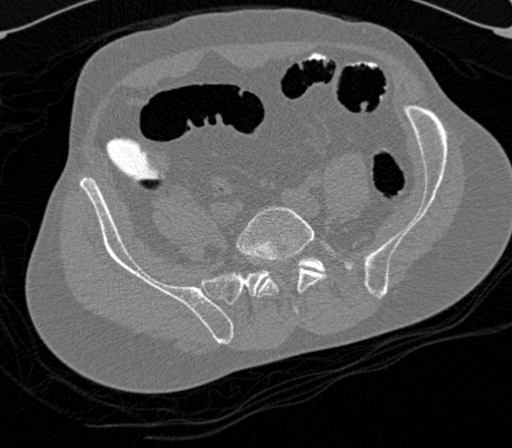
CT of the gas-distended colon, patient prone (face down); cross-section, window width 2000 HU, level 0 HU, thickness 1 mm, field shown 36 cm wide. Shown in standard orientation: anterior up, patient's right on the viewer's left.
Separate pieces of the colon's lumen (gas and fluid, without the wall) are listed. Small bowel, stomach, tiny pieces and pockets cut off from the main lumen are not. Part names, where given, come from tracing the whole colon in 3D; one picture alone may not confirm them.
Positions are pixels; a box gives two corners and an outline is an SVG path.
The slice lies about 5 cm below the top of the iliac crests. Colon lumen: 5 pieces.
Colonic loop, on the patient's right, at outline M137 143L140 146V149L146 153V158L150 166L154 168L160 176L159 178L155 179V181L157 182L156 183L154 179L152 180L153 184H151V186L145 184L142 179L137 178Z: 1.2 cm wide, fluid-filled, almost no gas, tagged bright, near 880 HU. Colonic loop, on the patient's right, at x1=140 y1=85 x2=263 y2=140: 3.1 cm wide, gas-filled, no fluid. Colonic loop, on the patient's left, at outline M313 54L322 55L326 58L321 60L324 69L333 63V69L328 71L331 77L326 82L323 79L313 81L296 97L286 95L282 89V80L287 71L295 64L302 71L307 58Z: 1.8 cm wide, fluid fills about 10%, tagged (870 HU), up to 6 mm deep, fluid at x1=307 y1=54 x2=326 y2=62. Colonic loop, on the patient's left, at x1=338 y1=64 x2=384 y2=111: 2.4 cm wide, gas, with bright residue at its wall. Colonic loop, on the patient's left, at x1=374 y1=153 x2=403 y2=196: 2.0 cm wide, no fluid.